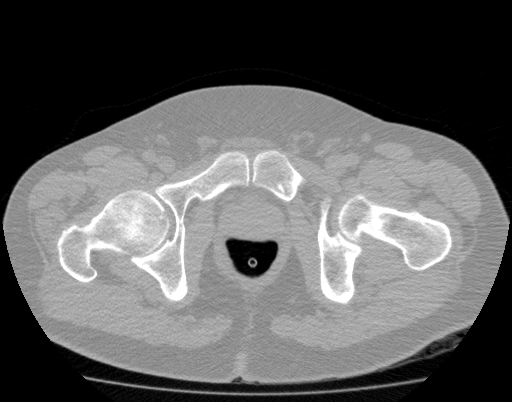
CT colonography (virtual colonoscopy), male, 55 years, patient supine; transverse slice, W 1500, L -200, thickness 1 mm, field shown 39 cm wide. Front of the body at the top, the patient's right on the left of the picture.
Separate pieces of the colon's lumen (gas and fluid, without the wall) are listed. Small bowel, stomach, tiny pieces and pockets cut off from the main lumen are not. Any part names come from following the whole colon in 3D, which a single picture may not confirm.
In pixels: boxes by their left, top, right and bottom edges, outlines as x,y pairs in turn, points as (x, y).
Level: about 17 cm below the iliac crests. The open lumen of the colon shows in one place.
1. Rectum, near the midline: (l=227, t=240, r=276, b=275); 2.4 cm wide; no fluid.